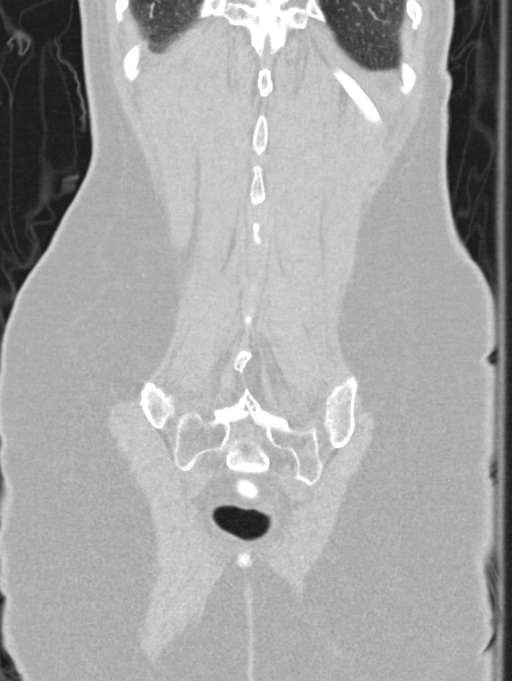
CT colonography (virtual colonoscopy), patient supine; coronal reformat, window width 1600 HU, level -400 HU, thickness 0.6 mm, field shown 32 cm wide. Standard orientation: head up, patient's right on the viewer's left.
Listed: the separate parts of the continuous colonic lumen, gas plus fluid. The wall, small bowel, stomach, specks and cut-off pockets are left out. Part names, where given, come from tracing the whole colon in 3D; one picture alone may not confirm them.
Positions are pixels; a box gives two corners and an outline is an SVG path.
One piece of colon lumen.
1. Loop of colon, near the midline: x1=214 y1=507 x2=267 y2=537; 1.7 cm wide; filled with gas.